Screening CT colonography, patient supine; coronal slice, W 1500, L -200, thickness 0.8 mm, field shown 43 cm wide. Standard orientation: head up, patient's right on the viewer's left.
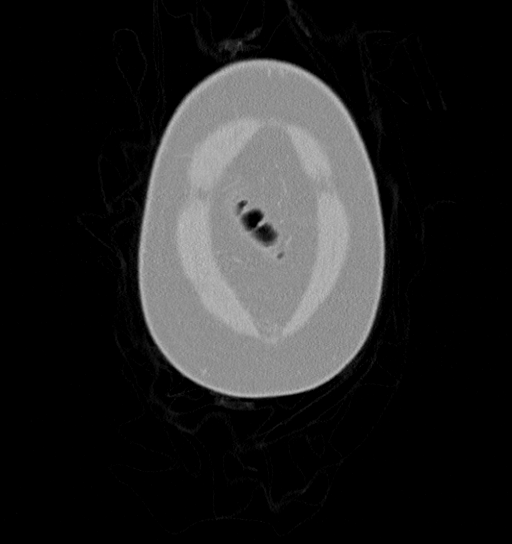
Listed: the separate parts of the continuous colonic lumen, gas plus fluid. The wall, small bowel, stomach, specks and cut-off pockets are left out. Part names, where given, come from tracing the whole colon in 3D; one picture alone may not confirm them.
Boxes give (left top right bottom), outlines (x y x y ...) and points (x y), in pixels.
One piece of colon lumen.
1. Transverse colon, near the midline: (247 212 260 227); 1.0 cm wide; gas only.